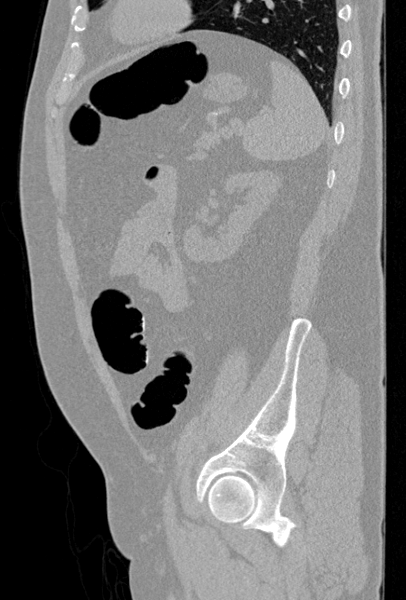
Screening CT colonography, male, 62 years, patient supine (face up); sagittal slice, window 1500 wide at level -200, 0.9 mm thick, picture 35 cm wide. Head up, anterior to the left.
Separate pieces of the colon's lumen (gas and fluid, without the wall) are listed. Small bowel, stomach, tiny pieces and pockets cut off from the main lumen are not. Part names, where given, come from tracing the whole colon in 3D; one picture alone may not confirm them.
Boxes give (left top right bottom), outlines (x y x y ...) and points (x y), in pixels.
The plane lies 8 cm left of the midline. The open lumen of the colon shows in 4 places.
1. Transverse colon: (70 105 99 144); 2.4 cm wide; filled with gas.
2. Splenic flexure running into the transverse colon: outline (182 42 190 42 195 54 204 56 206 71 197 82 190 78 183 81 187 88 178 101 161 102 129 118 105 115 92 103 90 92 100 80 127 70 158 48); 4.3 cm wide; no fluid.
3. Junction of the sigmoid and descending colon: (91 290 145 373); 3.5 cm wide; gas, with bright residue at its wall.
4. Sigmoid colon: outline (177 355 181 355 190 364 190 371 185 373 188 383 183 385 186 389 185 396 178 403 171 404 175 411 167 422 151 428 142 428 136 422 132 408 137 403 141 408 146 405 141 397 147 385 157 376 164 375 164 371 170 369 165 366 165 362); 2.6 cm wide; gas-filled, no fluid.